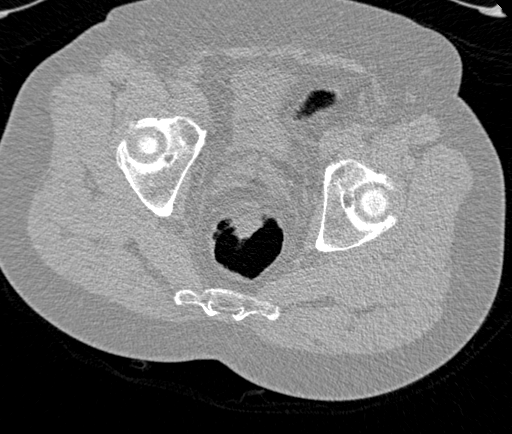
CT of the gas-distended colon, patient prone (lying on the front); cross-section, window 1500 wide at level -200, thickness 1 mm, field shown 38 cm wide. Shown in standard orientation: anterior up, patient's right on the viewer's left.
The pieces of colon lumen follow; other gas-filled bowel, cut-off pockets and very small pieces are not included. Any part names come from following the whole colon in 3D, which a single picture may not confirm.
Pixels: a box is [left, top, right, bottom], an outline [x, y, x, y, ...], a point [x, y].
The slice lies about 12 cm below the top of the iliac crests. The open lumen of the colon shows in 2 places.
Rectum, near the midline, at outline [268, 219, 273, 220, 281, 230, 282, 240, 279, 252, 258, 274, 251, 278, 230, 269, 216, 259, 217, 238, 223, 232, 218, 228, 221, 221, 227, 224, 223, 225, 224, 230, 232, 228, 230, 234, 237, 240, 238, 244, 233, 247, 237, 250, 242, 247, 246, 241, 244, 240, 262, 228]: 2.4 cm wide, no fluid. Sigmoid colon, on the patient's left, at [306, 91, 333, 110]: 0.9 cm wide, filled with gas.
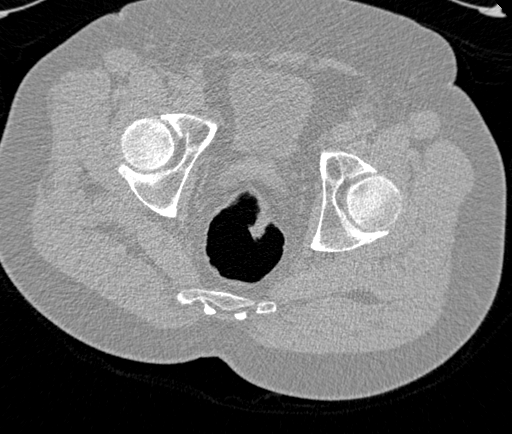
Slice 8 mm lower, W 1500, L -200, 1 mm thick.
One piece of colon lumen.
Rectum, near the midline, at outline [244, 195, 247, 195, 246, 199, 255, 199, 257, 207, 253, 210, 256, 211, 254, 222, 246, 224, 253, 241, 259, 240, 271, 224, 283, 238, 279, 259, 255, 281, 221, 275, 210, 262, 206, 250, 213, 219, 222, 210, 236, 205]: 3.4 cm wide, no fluid.
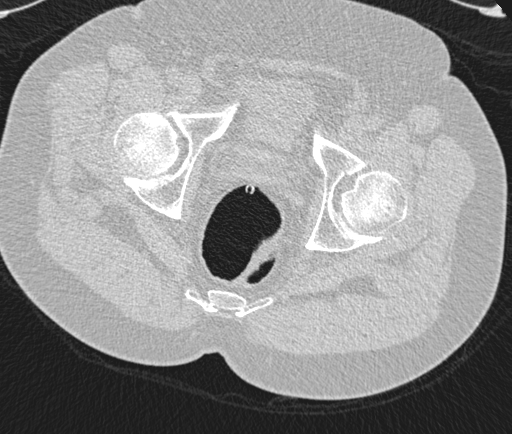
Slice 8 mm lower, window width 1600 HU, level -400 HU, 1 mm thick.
Colon lumen: 2 pieces.
Rectum, near the midline, at outline [243, 186, 251, 195, 257, 188, 276, 208, 280, 222, 271, 235, 257, 240, 239, 274, 227, 279, 211, 272, 203, 256, 203, 240, 217, 205, 230, 192]: 4.0 cm wide, no fluid. Rectum, near the midline, at [248, 260, 273, 282]: 0.7 cm wide, gas-filled, no fluid.